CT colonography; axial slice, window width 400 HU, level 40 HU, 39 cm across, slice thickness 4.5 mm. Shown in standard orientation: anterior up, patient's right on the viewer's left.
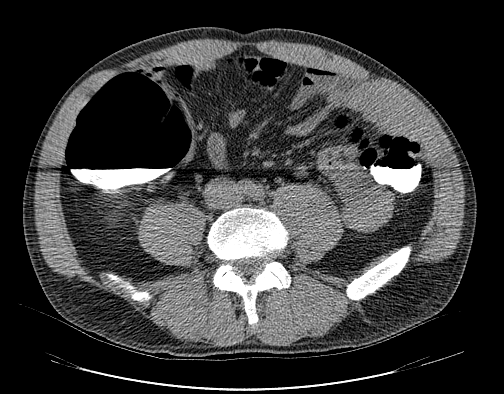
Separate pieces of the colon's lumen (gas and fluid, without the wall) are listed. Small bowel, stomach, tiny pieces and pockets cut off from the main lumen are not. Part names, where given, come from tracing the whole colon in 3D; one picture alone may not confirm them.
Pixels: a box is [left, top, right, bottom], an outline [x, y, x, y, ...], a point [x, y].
Position: supine (face up), as the fluid layers on the back side.
The slice lies about 1 cm below the top of the iliac crests. The open lumen of the colon shows in 4 places.
1. Colon, on the patient's right: [66, 104, 189, 188]; 5.6 cm wide; fluid fills about 20%, tagged bright, near 860 HU, up to 18 mm deep, fluid at [71, 166, 170, 188].
2. Colon, on the patient's right: outline [128, 73, 139, 75, 157, 86, 163, 93, 168, 104, 155, 104, 153, 101, 157, 100, 150, 97, 136, 98, 134, 96, 100, 93, 110, 81]; 1.8 cm wide; filled with gas.
3. Colon, on the patient's left: [362, 150, 375, 165]; 0.8 cm wide; gas only.
4. Colon, on the patient's left: outline [399, 138, 405, 139, 407, 142, 397, 154, 401, 153, 406, 158, 409, 158, 411, 160, 410, 167, 414, 167, 415, 169, 414, 187, 408, 191, 401, 191, 389, 183, 380, 182, 380, 167, 388, 166, 391, 146, 393, 142]; 2.3 cm wide; 60% of it is fluid, contrast-tagged, about 1080 HU, up to 21 mm deep, fluid at [380, 165, 415, 191].